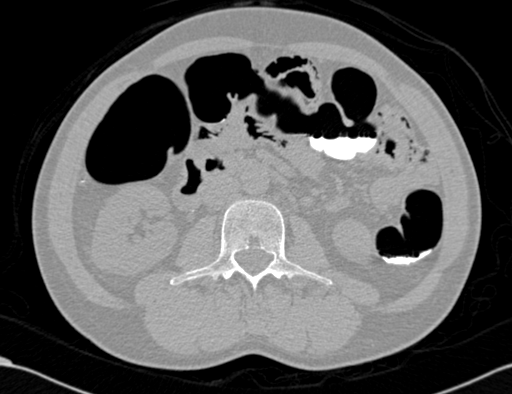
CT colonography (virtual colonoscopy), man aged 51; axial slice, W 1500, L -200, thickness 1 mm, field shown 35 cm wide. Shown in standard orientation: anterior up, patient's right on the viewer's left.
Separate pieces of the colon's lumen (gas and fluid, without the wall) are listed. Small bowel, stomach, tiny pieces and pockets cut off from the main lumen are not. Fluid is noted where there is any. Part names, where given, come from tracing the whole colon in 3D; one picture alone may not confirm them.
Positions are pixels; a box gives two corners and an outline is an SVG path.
Patient supine (lying on the back): fluid settles along the back wall.
Height: about 4 cm above the top of the iliac crests. Colon lumen: 3 pieces.
Ascending colon, on the patient's right, at x1=86 y1=75 x2=189 y2=183: 5.0 cm wide. Transverse colon, across the midline, at outline M227 53L244 56L264 88L288 99L301 114L310 116L323 104H333L347 128L354 126L355 121L336 99L333 76L346 68L366 74L374 84L375 98L362 121L374 129L373 145L351 158L329 155L312 146L307 132H285L280 128L276 112H259V96L255 92L239 98L237 92L232 96L228 91L225 96L230 107L225 117L218 121L202 120L194 112L186 72L200 58Z: 3.0 cm wide, fluid fills about 10%, tagged bright, near 1090 HU, up to 17 mm deep, fluid at x1=309 y1=134 x2=375 y2=158. Descending colon, on the patient's left, at outline M419 190L430 191L439 198V238L430 252L417 260L409 263L388 262L377 248V235L382 229L392 227L403 239L405 237L401 218H410L406 200L410 194Z: 2.5 cm wide, about 10% fluid, tagged (860 HU), fluid at x1=383 y1=248 x2=431 y2=263.